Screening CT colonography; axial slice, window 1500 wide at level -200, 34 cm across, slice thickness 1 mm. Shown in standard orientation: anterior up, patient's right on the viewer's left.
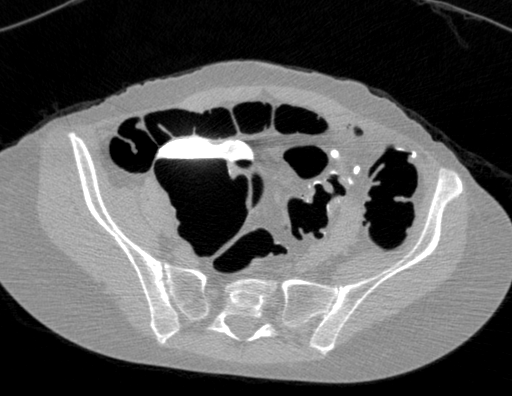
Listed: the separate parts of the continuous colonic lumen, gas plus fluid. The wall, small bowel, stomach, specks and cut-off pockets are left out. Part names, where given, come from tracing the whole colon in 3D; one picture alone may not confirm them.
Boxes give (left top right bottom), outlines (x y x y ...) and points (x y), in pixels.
Patient prone (lying on the front): fluid settles along the anterior wall.
Level: about 5 cm below the iliac crests. Colon lumen: 6 pieces.
Colonic loop, on the patient's right, at (155 139 252 255): 4.5 cm wide, about 30% fluid, tagged bright, near 1670 HU, up to 23 mm deep, fluid at (158 139 252 173). Colonic loop, near the midline, at outline (258 230 266 231 270 235 272 243 279 245 285 252 275 253 269 251 264 255 255 254 243 267 232 271 223 271 215 267 214 261 216 259 242 237): 1.6 cm wide, gas-filled, no fluid. Colonic loop, near the midline, at (252 176 261 203): 0.6 cm wide, no fluid. Colonic loop, on the patient's left, at outline (316 185 320 185 330 196 324 207 326 223 317 230 321 234 320 237 316 236 312 230 305 232 301 226 298 226 297 232 300 236 299 238 293 234 288 205 293 199 301 200 303 203 309 205 312 204 317 190): 1.7 cm wide, gas-filled; some tagged residue lies along the wall. Colonic loop, on the patient's left, at (330 177 344 194): 0.5 cm wide, gas only. Colonic loop, on the patient's left, at (365 148 416 248): 2.5 cm wide, filled with gas.